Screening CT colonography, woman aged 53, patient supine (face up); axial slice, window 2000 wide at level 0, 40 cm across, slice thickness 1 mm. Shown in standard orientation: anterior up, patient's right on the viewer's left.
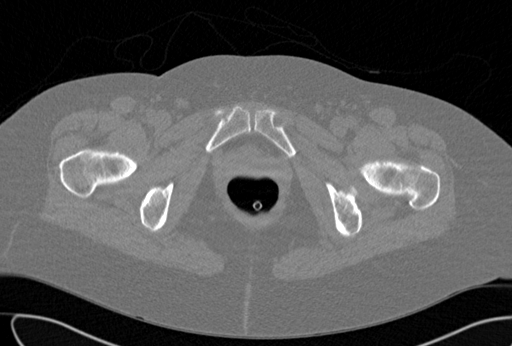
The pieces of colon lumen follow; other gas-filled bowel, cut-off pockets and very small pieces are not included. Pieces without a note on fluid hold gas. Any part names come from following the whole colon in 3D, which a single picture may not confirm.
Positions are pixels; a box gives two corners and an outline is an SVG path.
Height: about 17 cm below the iliac crests. The open lumen of the colon shows in one place.
1. Rectum, near the midline: x1=228 y1=178 x2=277 y2=212; 2.1 cm wide.